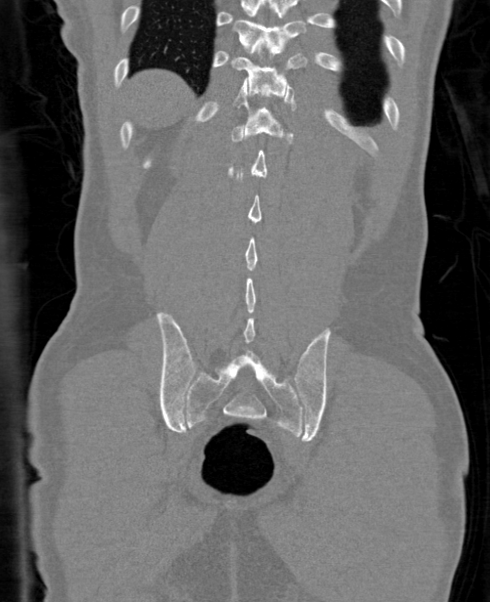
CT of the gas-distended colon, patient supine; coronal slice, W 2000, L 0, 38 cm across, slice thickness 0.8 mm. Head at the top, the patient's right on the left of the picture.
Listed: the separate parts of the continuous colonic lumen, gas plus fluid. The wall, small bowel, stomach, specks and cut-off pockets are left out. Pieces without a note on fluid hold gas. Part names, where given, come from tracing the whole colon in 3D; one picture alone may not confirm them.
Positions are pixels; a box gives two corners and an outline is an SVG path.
One piece of colon lumen.
1. Rectum, near the midline: x1=202 y1=425 x2=273 y2=493; 4.7 cm wide.